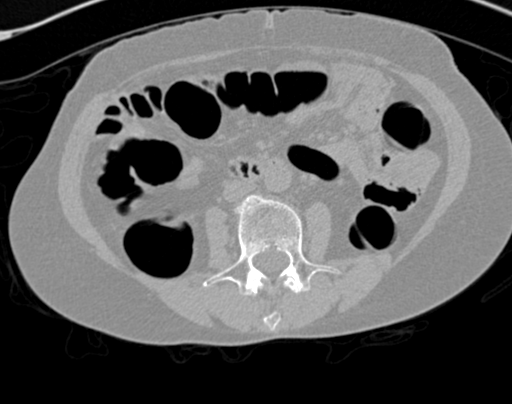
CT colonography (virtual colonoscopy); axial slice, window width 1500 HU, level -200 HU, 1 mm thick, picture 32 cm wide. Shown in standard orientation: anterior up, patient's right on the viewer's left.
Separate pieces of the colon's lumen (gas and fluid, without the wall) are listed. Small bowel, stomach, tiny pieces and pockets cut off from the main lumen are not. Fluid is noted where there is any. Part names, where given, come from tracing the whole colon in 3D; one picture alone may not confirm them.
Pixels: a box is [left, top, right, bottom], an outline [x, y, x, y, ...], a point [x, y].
The fluid lies against the anterior wall of the bowel, so the patient is prone (face down).
The slice lies about 4 cm above the top of the iliac crests. The open lumen of the colon shows in 7 places.
1. Transverse colon running into the right colic (hepatic) flexure, on the patient's right: outline [133, 139, 163, 141, 173, 145, 179, 153, 181, 168, 173, 179, 152, 184, 143, 180, 130, 164, 128, 174, 140, 193, 122, 211, 120, 205, 127, 197, 110, 197, 103, 192, 98, 182, 106, 171, 109, 153, 118, 152, 127, 141]; 2.7 cm wide.
2. Ascending colon near the right colic (hepatic) flexure, on the patient's right: [124, 221, 192, 277]; 3.1 cm wide.
3. Transverse colon, on the patient's right: [165, 71, 220, 138]; 2.7 cm wide; about 10% fluid, untagged (10 HU), up to 8 mm deep, fluid at [185, 71, 210, 83].
4. Transverse colon, across the midline: [218, 63, 326, 114]; 2.4 cm wide; 10% of it is fluid, not tagged, about 10 HU, up to 6 mm deep, fluid at [278, 63, 320, 72].
5. Descending colon, on the patient's left: [350, 226, 363, 248]; 0.6 cm wide.
6. Descending colon, on the patient's left: [357, 206, 393, 248]; 2.0 cm wide.
7. Transverse colon, on the patient's left: [382, 103, 429, 148]; 2.2 cm wide.